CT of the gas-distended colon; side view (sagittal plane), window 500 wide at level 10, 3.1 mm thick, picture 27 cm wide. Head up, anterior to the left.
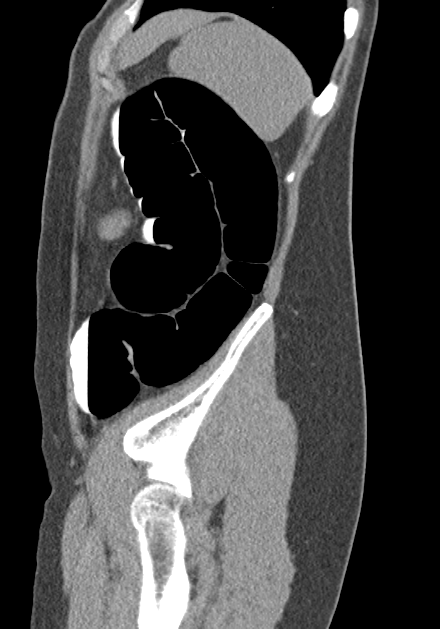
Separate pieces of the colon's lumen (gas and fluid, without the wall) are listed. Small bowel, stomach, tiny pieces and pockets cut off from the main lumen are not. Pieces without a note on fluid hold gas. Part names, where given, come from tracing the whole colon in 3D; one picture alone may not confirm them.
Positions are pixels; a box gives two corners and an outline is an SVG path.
Patient prone: fluid settles along the anterior wall.
The plane lies 9 cm left of the midline. The open lumen of the colon shows in 4 places.
| Part | Place | Width | Content |
| --- | --- | --- | --- |
| sigmoid colon near the descending colon | outline M217 276L228 277L250 299L209 356L182 377L155 385L143 382L133 344L121 336L119 343L130 366L126 372L135 381V393L108 414L82 411L73 398L70 345L86 319L102 311H122L143 319L166 316L172 319L173 330L177 332L179 313Z | 3.5 cm | about 10% fluid, tagged bright, near 380 HU, up to 14 mm deep, fluid at x1=70 y1=319 x2=92 y2=412 |
| transverse colon near the splenic flexure | outline M145 89H150L162 115L148 116V121L167 122L178 131L179 138L170 140L168 145L181 143L194 169L187 176L200 175L207 183L219 233L217 260L210 273L192 291L185 289L183 301L167 310L133 309L121 301L112 284V267L128 246L165 251L176 247L174 242H152L143 237L145 220H160L162 216L146 215L145 196L135 194L114 145L115 113Z | 3.9 cm | 5% of it is fluid, tagged (380 HU), up to 6 mm deep, fluid at x1=113 y1=110 x2=121 y2=155 and x1=143 y1=219 x2=155 y2=242 |
| descending colon running into the splenic flexure | outline M163 79L186 81L209 92L263 146L275 180L274 229L267 260L232 258L228 254L225 230L235 224L224 221L216 183L202 171L186 142L188 126L181 127L166 112L155 87Z | 3.8 cm | gas |
| descending colon | x1=229 y1=263 x2=265 y2=291 | 1.4 cm | gas |